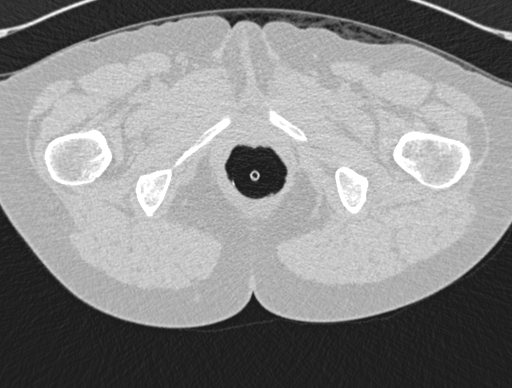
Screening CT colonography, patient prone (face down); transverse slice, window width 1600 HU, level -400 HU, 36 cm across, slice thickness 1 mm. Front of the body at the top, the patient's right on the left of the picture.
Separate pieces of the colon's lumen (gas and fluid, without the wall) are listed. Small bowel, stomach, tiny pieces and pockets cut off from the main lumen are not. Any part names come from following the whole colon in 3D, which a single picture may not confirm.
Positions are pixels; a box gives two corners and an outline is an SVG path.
The slice lies about 19 cm below the iliac crests. Colon lumen: one piece.
1. Rectum, near the midline: x1=226 y1=146 x2=286 y2=197; 3.3 cm wide; filled with gas.